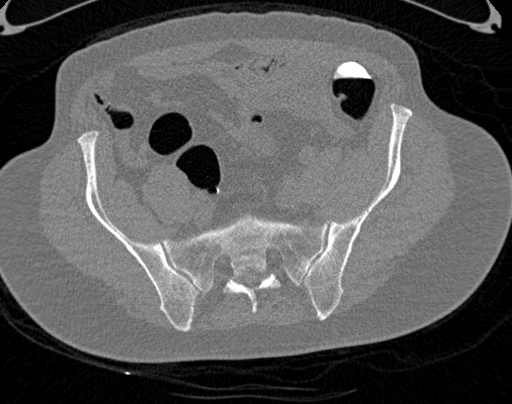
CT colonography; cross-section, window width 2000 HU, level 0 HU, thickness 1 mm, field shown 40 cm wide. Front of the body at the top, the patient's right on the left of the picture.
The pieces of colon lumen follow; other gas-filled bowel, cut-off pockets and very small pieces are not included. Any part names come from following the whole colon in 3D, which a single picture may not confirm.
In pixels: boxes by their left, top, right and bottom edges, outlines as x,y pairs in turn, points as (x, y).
Patient prone: fluid settles along the front wall.
Level: about 7 cm below the top of the iliac crests. Colon lumen: 3 pieces.
Sigmoid colon, on the patient's right, at (l=149, t=113, r=191, b=154): 2.7 cm wide, no fluid. Sigmoid colon, on the patient's right, at outline (201,145,211,149,217,161,219,179,214,186,215,191,213,192,210,192,208,187,195,185,176,164,185,152): 2.6 cm wide, gas only. Sigmoid colon, on the patient's left, at (l=333, t=62, r=374, b=118): 2.5 cm wide, 30% of it is fluid, tagged bright, near 1790 HU, up to 15 mm deep, fluid at (l=334, t=62, r=370, b=80).